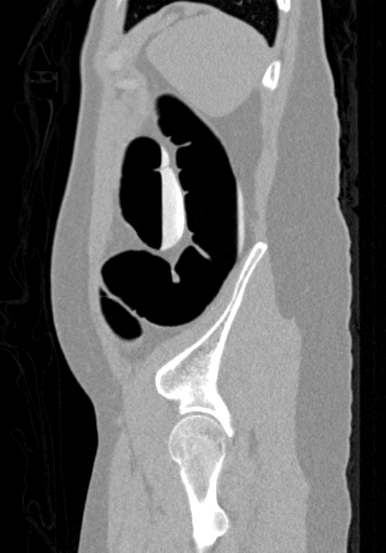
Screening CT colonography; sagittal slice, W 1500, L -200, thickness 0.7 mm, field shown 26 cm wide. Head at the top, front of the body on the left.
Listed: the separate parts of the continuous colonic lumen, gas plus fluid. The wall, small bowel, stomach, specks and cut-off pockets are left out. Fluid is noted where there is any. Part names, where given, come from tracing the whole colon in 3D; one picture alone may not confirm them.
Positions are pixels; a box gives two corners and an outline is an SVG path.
Patient supine (lying on the back): fluid settles along the back wall.
The plane lies 10 cm left of the midline. The open lumen of the colon shows in 3 places.
1. Sigmoid colon: outline M102 297H106L107 299L118 303L133 318L136 319L140 328L139 335L134 338H124L115 332L108 323L102 310Z; 1.5 cm wide.
2. Descending colon near the sigmoid colon: outline M162 96L185 105L218 140L243 201L244 237L240 252L235 253L232 267L203 310L178 324L154 323L138 314L111 292L102 274L103 266L112 257L125 251H146L168 263L171 281L177 284L181 278L175 266L190 245L204 259H211L193 240L195 234L188 227L185 203L189 191L184 190L179 178L182 169L177 165V151L192 142L175 144L172 136L162 131L158 108Z; 3.9 cm wide; a little fluid, tagged bright, near 240 HU, up to 6 mm deep, fluid at x1=236 y1=185 x2=244 y2=253.
3. Transverse colon: x1=120 y1=138 x2=184 y2=249; 4.2 cm wide; fluid fills about 35%, tagged (430 HU), up to 18 mm deep, fluid at x1=159 y1=148 x2=184 y2=249.